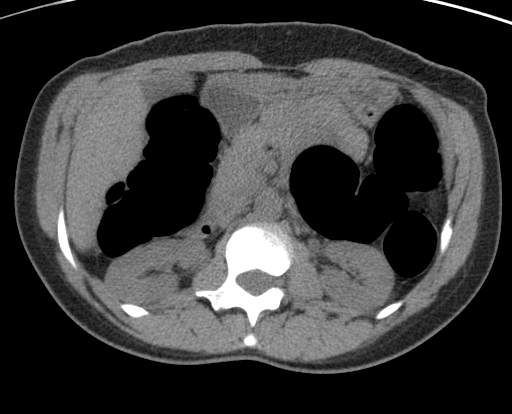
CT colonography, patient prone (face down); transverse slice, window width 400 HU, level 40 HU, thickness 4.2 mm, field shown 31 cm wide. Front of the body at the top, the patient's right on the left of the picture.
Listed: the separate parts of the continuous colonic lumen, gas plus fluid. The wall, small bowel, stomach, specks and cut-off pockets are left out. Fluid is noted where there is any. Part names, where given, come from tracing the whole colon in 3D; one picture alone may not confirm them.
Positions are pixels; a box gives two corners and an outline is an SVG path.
Height: about 9 cm above the iliac crests. 4 separate pieces of colon lumen.
Transverse colon running into the right colic (hepatic) flexure, on the patient's right, at outline M162 107L189 115L204 110L215 123L214 154L202 161L210 168V175L207 183L198 188L201 202L192 217L174 230L148 233L145 240L110 254L101 243L102 224L110 209L133 191L129 178L148 160L145 151L152 139L150 116Z: 4.0 cm wide. Sigmoid colon, on the patient's left, at outline M322 148L347 159L356 169L353 198L360 196L364 182L370 178L379 180L401 198L397 213L372 238L363 241L329 236L313 226L301 210L292 185L295 165L304 154Z: 3.7 cm wide. Transverse colon near the splenic flexure, on the patient's left, at x1=376 y1=107 x2=439 y2=189: 3.1 cm wide. Descending colon near the splenic flexure, on the patient's left, at x1=385 y1=214 x2=434 y2=275: 2.7 cm wide.